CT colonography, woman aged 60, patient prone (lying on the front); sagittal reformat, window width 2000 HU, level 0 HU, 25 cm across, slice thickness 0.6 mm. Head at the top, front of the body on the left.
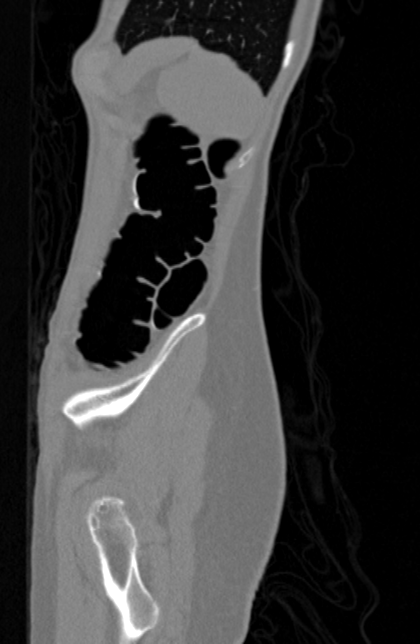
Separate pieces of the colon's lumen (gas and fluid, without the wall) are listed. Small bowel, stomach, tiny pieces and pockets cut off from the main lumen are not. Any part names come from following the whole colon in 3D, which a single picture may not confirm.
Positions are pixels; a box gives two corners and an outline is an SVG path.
The plane lies 11 cm left of the midline. 3 separate pieces of colon lumen.
1. Transverse colon near the splenic flexure: outline M161 115L173 120L171 127L197 137V143L179 148L200 151L185 163L201 161L208 174L209 183L194 189H214L212 232L206 242L195 235L200 252L185 250L181 262L169 265L155 255L166 269L160 282L136 276L154 289L145 298L151 303L148 320L131 319L148 328V342L142 352L129 351L132 359L113 360L116 365L108 367L84 357L77 345L80 323L128 217L162 215L160 208H137L139 194L133 190L135 177L147 171L137 165L136 142Z; 3.1 cm wide; a trace of fluid.
2. Descending colon: outline M194 259H199L206 271L205 280L199 292L184 312L179 315L164 312L170 322L164 327H157L154 314L156 309L160 308L157 302L160 289L168 282L173 269L182 268Z; 1.9 cm wide; gas-filled, no fluid.
3. Descending colon: outline M217 141H234L238 146L237 150L233 152V155L224 162L222 167V176L214 175L209 165V147Z; 1.2 cm wide; no fluid.